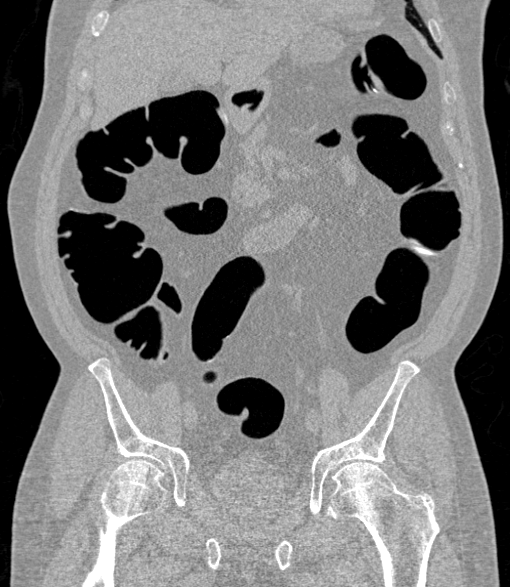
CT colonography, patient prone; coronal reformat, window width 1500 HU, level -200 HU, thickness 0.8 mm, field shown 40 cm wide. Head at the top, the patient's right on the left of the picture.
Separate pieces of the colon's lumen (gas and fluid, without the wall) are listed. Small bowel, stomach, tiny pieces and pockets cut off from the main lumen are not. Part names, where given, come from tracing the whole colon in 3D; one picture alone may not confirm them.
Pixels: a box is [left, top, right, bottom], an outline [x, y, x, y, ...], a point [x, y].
Colon lumen: 10 pieces.
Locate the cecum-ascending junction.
On the patient's right, [58, 211, 161, 322], 5.1 cm wide, no fluid.
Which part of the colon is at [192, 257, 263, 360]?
Sigmoid colon, 3.3 cm wide, gas-filled, no fluid.
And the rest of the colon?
Right colic (hepatic) flexure running into the ascending colon, on the patient's right, outline [198, 90, 215, 97, 218, 106, 214, 110, 224, 130, 218, 156, 209, 169, 191, 173, 184, 168, 182, 154, 188, 142, 185, 135, 178, 137, 174, 158, 159, 151, 152, 136, 147, 135, 144, 140, 151, 155, 144, 164, 137, 165, 123, 157, 132, 166, 131, 171, 107, 165, 102, 168, 124, 178, 122, 196, 114, 202, 89, 196, 76, 156, 80, 140, 101, 129, 108, 135, 106, 126, 139, 108, 144, 108, 148, 122, 150, 103], 3.5 cm wide, no fluid.
Cecum, on the patient's right, outline [146, 307, 152, 307, 157, 312, 160, 324, 157, 353, 155, 357, 150, 358, 144, 358, 140, 353, 147, 344, 146, 340, 136, 348, 131, 345, 132, 338, 123, 341, 115, 332, 118, 325, 135, 318, 139, 311], 2.1 cm wide, gas only.
Rectosigmoid region, near the midline, [218, 378, 283, 437], 2.8 cm wide, gas-filled, no fluid.
Junction of the sigmoid and descending colon, on the patient's left, outline [396, 249, 410, 251, 427, 269, 417, 318, 381, 347, 360, 351, 347, 336, 348, 320, 365, 297, 386, 303, 377, 293, 376, 281, 387, 256], 3.6 cm wide, no fluid.
Left colic (splenic) flexure, on the patient's left, outline [358, 56, 360, 57, 358, 66, 361, 69, 366, 66, 366, 75, 369, 77, 371, 81, 369, 86, 365, 80, 362, 81, 362, 85, 365, 90, 364, 91, 358, 88, 354, 82, 352, 74, 352, 64, 354, 59], 1.1 cm wide, no fluid.
Descending colon, on the patient's left, outline [370, 115, 404, 120, 407, 128, 399, 136, 404, 139, 412, 132, 423, 141, 440, 178, 420, 189, 422, 181, 398, 193, 372, 173, 357, 152, 358, 143, 366, 136, 358, 137, 352, 127, 358, 117], 3.9 cm wide, no fluid.
Left colic (splenic) flexure, on the patient's left, outline [381, 35, 396, 41, 408, 58, 421, 69, 425, 86, 418, 96, 404, 98, 395, 95, 387, 89, 368, 64, 366, 44], 2.9 cm wide, filled with gas.
Descending colon, on the patient's left, [400, 192, 460, 249], 4.0 cm wide, gas-filled; some tagged residue lies along the wall.